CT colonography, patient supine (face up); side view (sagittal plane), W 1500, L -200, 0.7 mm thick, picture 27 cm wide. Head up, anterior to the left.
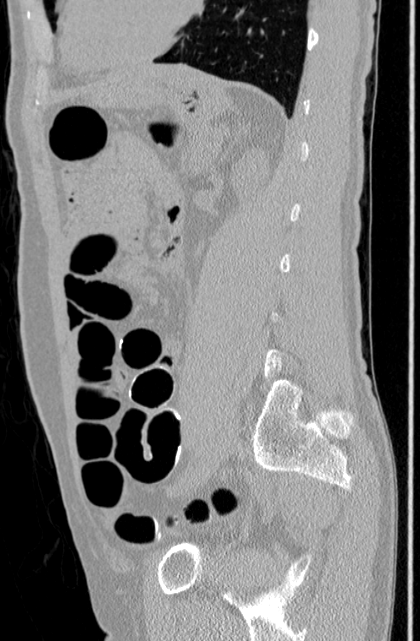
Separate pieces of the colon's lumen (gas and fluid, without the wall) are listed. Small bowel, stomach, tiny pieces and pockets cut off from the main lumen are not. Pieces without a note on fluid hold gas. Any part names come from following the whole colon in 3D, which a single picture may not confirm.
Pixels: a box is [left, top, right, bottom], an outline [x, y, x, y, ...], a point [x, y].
The plane lies 4 cm left of the midline. 6 separate pieces of colon lumen.
1. Transverse colon: [50, 107, 106, 160]; 3.4 cm wide.
2. Sigmoid colon: [82, 461, 122, 506]; 2.5 cm wide.
3. Sigmoid colon: [115, 514, 153, 542]; 1.7 cm wide; gas, with bright residue at its wall.
4. Descending colon near the left colic (splenic) flexure: [150, 124, 172, 145]; 1.1 cm wide.
5. Sigmoid colon: [185, 500, 207, 521]; 1.3 cm wide.
6. Sigmoid colon: [212, 489, 235, 513]; 1.4 cm wide.